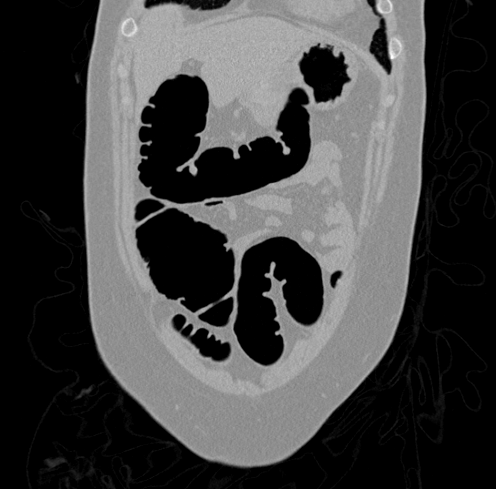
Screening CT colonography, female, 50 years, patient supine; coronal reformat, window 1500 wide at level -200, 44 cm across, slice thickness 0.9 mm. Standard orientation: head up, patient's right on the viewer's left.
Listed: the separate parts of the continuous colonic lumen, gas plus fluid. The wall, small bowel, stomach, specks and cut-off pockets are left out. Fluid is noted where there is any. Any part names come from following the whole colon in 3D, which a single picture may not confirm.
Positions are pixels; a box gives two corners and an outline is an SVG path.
The open lumen of the colon shows in 8 places.
| Part | Side | Place | Width |
| --- | --- | --- | --- |
| ascending colon near the cecum | on the patient's right | outline M145 199L155 200L162 204L163 206L150 212L143 218L138 219L135 216L137 205Z | 1.3 cm |
| cecum near the ascending colon | on the patient's right | x1=136 y1=209 x2=233 y2=311 | 6.6 cm |
| transverse colon running into the hepatic flexure | across the midline | outline M180 75L200 78L207 108L203 128L193 135L199 138L197 148L177 172L188 167L195 177V161L212 148H229L238 159L239 148L251 151L257 138H272L288 155L291 148L277 127L297 88L307 97L300 105L308 114L309 138L302 167L229 196L176 202L152 194L138 169L148 158L141 147L152 143L139 137L141 127L152 126L142 121V113L156 106L149 100L159 87Z | 4.5 cm |
| sigmoid colon | on the patient's right | x1=173 y1=315 x2=184 y2=330 | 1.0 cm |
| sigmoid colon | on the patient's right | x1=181 y1=324 x2=191 y2=336 | 0.6 cm |
| sigmoid colon | on the patient's right | outline M199 329H204L207 331V339L213 335L215 341H219L221 344H228L229 350L224 358L216 360L210 355H205L200 351V349L190 339Z | 1.5 cm |
| cecum | on the patient's right | outline M229 298L232 299V307L227 320L224 324L215 325L206 320L200 319L199 315L204 313L219 302Z | 1.8 cm |
| sigmoid colon | near the midline | outline M278 237L293 240L316 261L322 304L314 321L296 320L284 297L287 280L277 279L276 263H269L263 276L270 280V287L261 295L274 307L273 320L279 327L273 332L281 337L282 350L275 361L264 364L242 348L234 325L244 254L253 246Z | 3.5 cm |